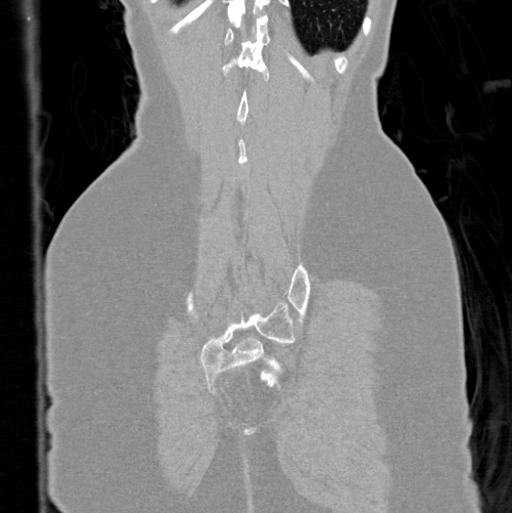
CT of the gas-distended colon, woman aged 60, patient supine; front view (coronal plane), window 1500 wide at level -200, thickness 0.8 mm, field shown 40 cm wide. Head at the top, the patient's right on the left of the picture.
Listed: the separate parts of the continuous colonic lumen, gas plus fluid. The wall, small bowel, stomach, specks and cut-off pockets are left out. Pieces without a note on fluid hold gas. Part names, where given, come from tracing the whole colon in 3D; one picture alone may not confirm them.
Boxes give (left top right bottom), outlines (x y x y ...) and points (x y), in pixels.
One piece of colon lumen.
Sigmoid colon, near the midline, at outline (271 359 277 361 280 366 280 371 276 374 277 382 275 385 269 385 265 380 262 379 261 376 263 372 269 371 271 369 269 364 269 360): 1.0 cm wide, fluid-filled, almost no gas, contrast-tagged, about 460 HU.